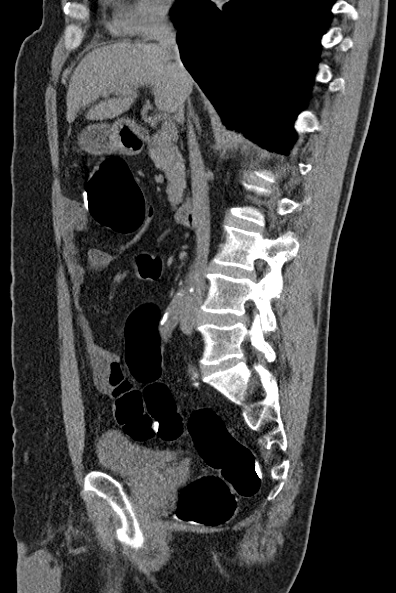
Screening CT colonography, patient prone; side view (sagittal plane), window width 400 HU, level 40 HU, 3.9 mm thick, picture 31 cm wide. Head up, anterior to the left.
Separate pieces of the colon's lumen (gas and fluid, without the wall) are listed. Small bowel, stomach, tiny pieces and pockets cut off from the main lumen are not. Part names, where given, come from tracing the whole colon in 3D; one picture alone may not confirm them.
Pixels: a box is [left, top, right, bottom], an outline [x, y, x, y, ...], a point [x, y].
The plane lies 2 cm right of the midline. Colon lumen: 5 pieces.
1. Loop of colon: [83, 160, 143, 231]; 4.1 cm wide; a little fluid, tagged bright, near 810 HU, up to 5 mm deep, fluid at [83, 193, 88, 205].
2. Loop of colon: [126, 306, 159, 381]; 2.6 cm wide; gas-filled, no fluid.
3. Loop of colon: outline [154, 384, 160, 384, 165, 387, 172, 400, 173, 408, 164, 414, 176, 414, 179, 417, 181, 430, 175, 437, 165, 438, 153, 429, 155, 422, 157, 422, 158, 425, 161, 424, 159, 420, 164, 415, 163, 413, 153, 415, 148, 409, 145, 390]; 1.9 cm wide; 5% of it is fluid, contrast-tagged, about 820 HU, up to 5 mm deep, fluid at [153, 422, 159, 431].
4. Rectum: [177, 478, 233, 523]; 3.4 cm wide; gas-filled; some tagged residue lies along the wall.
5. Loop of colon: outline [202, 410, 213, 413, 227, 434, 251, 455, 261, 475, 253, 493, 240, 493, 233, 481, 223, 473, 224, 467, 211, 465, 200, 453, 189, 423, 191, 417]; 2.6 cm wide; a little fluid, tagged bright, near 1190 HU, up to 6 mm deep, fluid at [254, 463, 261, 477].